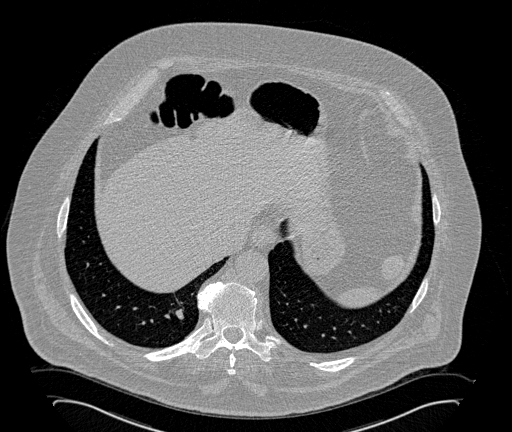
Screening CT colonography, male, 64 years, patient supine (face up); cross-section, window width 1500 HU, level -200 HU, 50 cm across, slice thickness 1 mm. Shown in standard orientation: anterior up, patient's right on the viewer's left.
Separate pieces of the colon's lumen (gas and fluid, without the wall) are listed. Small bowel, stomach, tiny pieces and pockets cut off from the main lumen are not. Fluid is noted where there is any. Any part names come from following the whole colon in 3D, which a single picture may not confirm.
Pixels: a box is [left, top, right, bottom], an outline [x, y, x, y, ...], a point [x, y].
The slice lies about 22 cm above the iliac crests. Colon lumen: one piece.
| Part | Side | Place | Width |
| --- | --- | --- | --- |
| colonic loop | on the patient's right | outline [190, 74, 202, 77, 204, 82, 200, 88, 201, 92, 209, 82, 216, 82, 220, 87, 218, 97, 224, 95, 231, 98, 233, 109, 221, 117, 210, 117, 198, 111, 196, 119, 190, 112, 191, 122, 188, 126, 181, 127, 178, 124, 177, 111, 173, 108, 174, 124, 167, 126, 162, 121, 159, 107, 167, 98, 167, 82, 176, 76] | 3.4 cm |